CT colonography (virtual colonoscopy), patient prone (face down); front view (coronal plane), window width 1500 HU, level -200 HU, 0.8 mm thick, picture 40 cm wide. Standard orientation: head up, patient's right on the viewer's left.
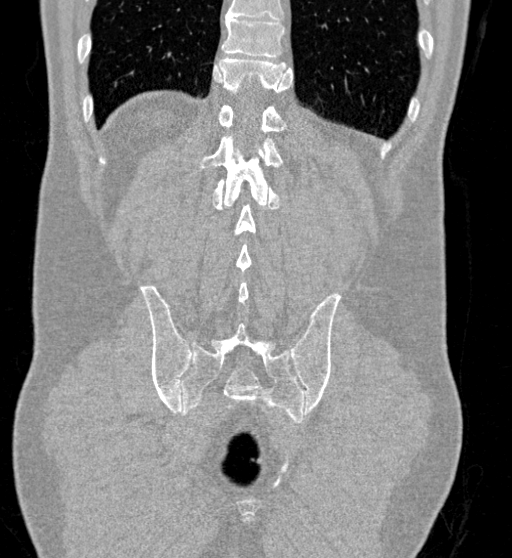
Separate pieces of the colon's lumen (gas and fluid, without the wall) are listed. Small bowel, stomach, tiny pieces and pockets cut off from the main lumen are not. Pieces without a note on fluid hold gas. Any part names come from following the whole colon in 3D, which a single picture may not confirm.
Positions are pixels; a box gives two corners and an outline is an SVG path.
Colon lumen: one piece.
1. Rectum, near the midline: x1=223 y1=433 x2=258 y2=483; 2.1 cm wide.